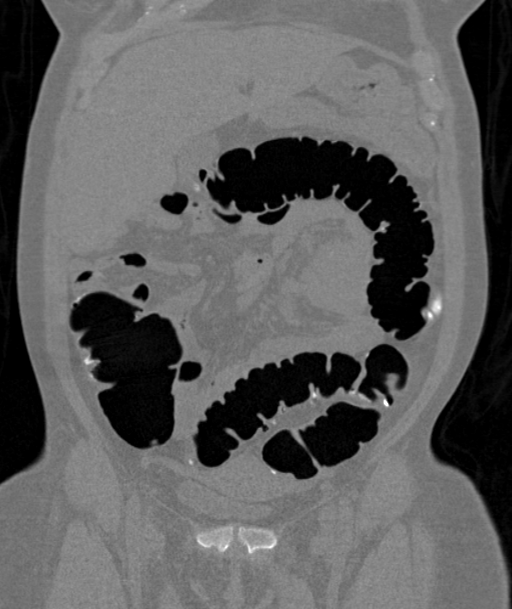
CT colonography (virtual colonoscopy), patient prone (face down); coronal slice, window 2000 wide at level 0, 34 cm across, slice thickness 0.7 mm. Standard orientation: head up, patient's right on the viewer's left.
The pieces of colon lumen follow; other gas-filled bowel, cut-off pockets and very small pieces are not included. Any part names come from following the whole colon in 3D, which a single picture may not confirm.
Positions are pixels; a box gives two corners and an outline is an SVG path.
6 separate pieces of colon lumen.
Cecum near the ascending colon, on the patient's right, at outline M95 292H105L136 308L132 312L134 322L155 314L167 320L174 331L180 355L167 366L168 370H175L169 391L173 423L163 443L157 438L142 448L128 443L112 426L100 403L99 394L116 382L94 378L102 361L89 360L93 346L80 342L85 331L75 330L71 321L76 300Z: 4.4 cm wide, gas-filled; some tagged residue lies along the wall. Sigmoid colon, across the midline, at outline M304 353L324 355L328 376L336 353L358 362L359 371L348 389L339 386L325 395L310 381L308 396L302 401L287 405L280 399L270 417L256 412L266 427L264 431L262 426L257 427L249 438L224 427L223 431L237 444L227 450L228 456L218 465H205L198 456L195 438L198 425L208 418L206 411L216 401L224 405L225 394L234 391L238 380H246L255 368L263 370L270 363L280 368L284 360L293 365L294 357Z: 2.6 cm wide, no fluid. Transverse colon, on the patient's left, at outline M303 137L317 146L345 142L352 157L364 148L366 162L378 154L387 158L396 169L387 183L403 176L415 194L412 211L425 213L420 221H428L433 243L429 254H421L425 273L412 276L403 288L428 286L419 310L424 324L410 336L397 338L399 328L386 331L371 313V271L385 260L375 257V235L391 224L382 219L372 230L364 223L359 214L371 198L352 209L345 202L350 191L335 195L337 183L327 196L315 197L312 187L307 197L295 192L288 200L282 193L279 206L264 202L262 211L253 212L241 211L233 198L223 206L208 189L209 179L225 180L219 168L223 154L244 148L254 160L264 142Z: 3.6 cm wide, gas only. Sigmoid colon, near the midline, at outline M283 430H286L309 456L312 466L316 469L312 476L297 478L294 473L280 471L264 460V446Z: 2.3 cm wide, no fluid. Sigmoid colon, on the patient's left, at outline M339 402L376 412V432L368 440H359L358 448L351 456L332 465H321L308 448L300 430L305 432L308 427H315L316 419L327 417L328 408Z: 2.9 cm wide, gas-filled, no fluid. Sigmoid colon, on the patient's left, at outline M383 344L392 346L401 355L406 365L404 382L401 386L399 373L391 371L383 374L382 383L386 393L392 400L390 404L387 395L376 387L370 388L374 398H370L359 390L360 385L367 376L366 360L373 349Z: 1.8 cm wide, gas, with bright residue at its wall.